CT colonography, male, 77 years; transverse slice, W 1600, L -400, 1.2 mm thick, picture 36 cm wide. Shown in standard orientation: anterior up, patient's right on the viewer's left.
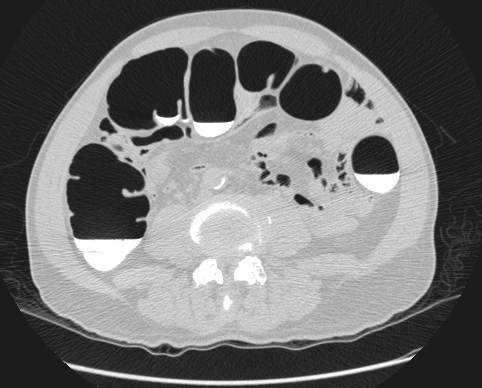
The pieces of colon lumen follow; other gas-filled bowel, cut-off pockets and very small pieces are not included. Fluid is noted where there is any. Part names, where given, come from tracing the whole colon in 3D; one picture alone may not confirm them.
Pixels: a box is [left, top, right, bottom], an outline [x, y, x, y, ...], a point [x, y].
Patient supine: fluid settles along the posterior wall.
Level: about 1 cm above the top of the iliac crests. Colon lumen: 6 pieces.
Ascending colon, on the patient's right, at [67, 144, 148, 270]: 4.6 cm wide, about 20% fluid, tagged (1110 HU), up to 25 mm deep, fluid at [75, 237, 140, 270]. Transverse colon, on the patient's right, at [107, 48, 187, 128]: 4.1 cm wide, a little fluid, contrast-tagged, about 1620 HU, up to 8 mm deep, fluid at [157, 115, 178, 125]. Transverse colon, near the midline, at [189, 49, 235, 136]: 3.2 cm wide, fluid fills about 15%, tagged (1220 HU), up to 13 mm deep, fluid at [193, 120, 233, 136]. Sigmoid colon, near the midline, at [237, 41, 293, 90]: 2.8 cm wide. Sigmoid colon, on the patient's left, at [280, 65, 340, 119]: 3.7 cm wide. Descending colon, on the patient's left, at [352, 136, 398, 192]: 3.2 cm wide, 30% of it is fluid, tagged bright, near 1160 HU, up to 16 mm deep, fluid at [356, 171, 398, 192].